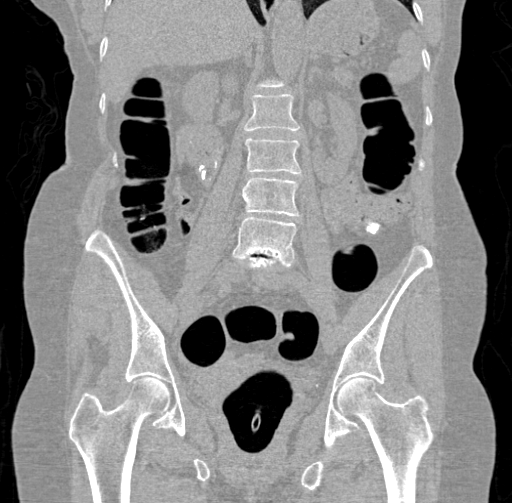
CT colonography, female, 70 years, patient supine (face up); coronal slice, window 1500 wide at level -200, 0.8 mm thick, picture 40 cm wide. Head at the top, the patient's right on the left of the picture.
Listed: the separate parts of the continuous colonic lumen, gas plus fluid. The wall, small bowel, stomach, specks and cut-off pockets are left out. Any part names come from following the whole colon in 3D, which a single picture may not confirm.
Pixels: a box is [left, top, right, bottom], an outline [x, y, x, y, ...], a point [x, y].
Colon lumen: 13 pieces.
1. Colonic loop, on the patient's right: [120, 120, 169, 212]; 3.0 cm wide; almost all gas.
2. Colonic loop, on the patient's right: outline [134, 209, 141, 209, 142, 213, 139, 214, 138, 218, 140, 221, 144, 220, 148, 215, 161, 213, 164, 216, 164, 222, 149, 225, 137, 229, 136, 231, 129, 232, 129, 223, 135, 221, 138, 217, 135, 215, 124, 216, 123, 212]; 0.9 cm wide; no fluid.
3. Colonic loop, on the patient's right: [124, 98, 163, 117]; 1.4 cm wide; gas only.
4. Colonic loop, on the patient's right: [132, 236, 153, 251]; 0.9 cm wide; gas only.
5. Colonic loop, on the patient's right: [133, 78, 160, 96]; 1.4 cm wide; filled with gas.
6. Colonic loop, on the patient's right: [151, 229, 164, 247]; 0.6 cm wide; gas only.
7. Colonic loop, on the patient's right: [181, 316, 224, 366]; 3.3 cm wide; no fluid.
8. Rectum, near the midline: outline [260, 373, 282, 376, 291, 390, 291, 401, 266, 446, 251, 452, 238, 445, 223, 405, 231, 393]; 4.2 cm wide; gas only.
9. Colonic loop, near the midline: [226, 306, 275, 342]; 2.7 cm wide; gas-filled, no fluid.
10. Colonic loop, on the patient's left: [279, 311, 318, 359]; 2.1 cm wide; gas only.
11. Colonic loop, on the patient's left: [333, 245, 376, 291]; 2.8 cm wide; gas-filled, no fluid.
12. Colonic loop, on the patient's left: [361, 74, 392, 98]; 1.8 cm wide; gas-filled, no fluid.
13. Colonic loop, on the patient's left: [361, 99, 414, 189]; 3.4 cm wide; gas only.